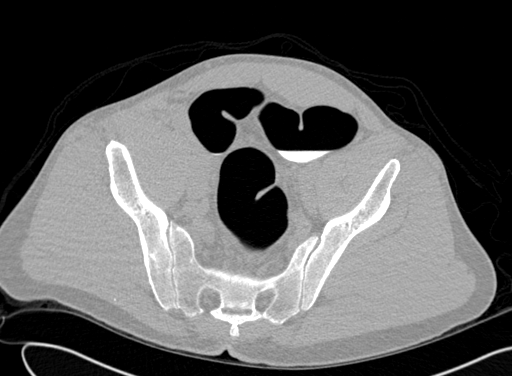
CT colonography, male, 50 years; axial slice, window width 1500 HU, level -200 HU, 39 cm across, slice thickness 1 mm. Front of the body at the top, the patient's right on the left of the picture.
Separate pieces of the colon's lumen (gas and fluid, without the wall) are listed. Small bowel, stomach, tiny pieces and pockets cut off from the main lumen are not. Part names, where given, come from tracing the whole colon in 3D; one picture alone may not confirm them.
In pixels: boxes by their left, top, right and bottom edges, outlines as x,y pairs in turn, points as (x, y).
Patient supine (face up): fluid settles along the back wall.
Height: about 9 cm below the iliac crests. 3 separate pieces of colon lumen.
1. Sigmoid colon, on the patient's right: outline (233,88,257,90,263,99,241,118,222,109,220,114,234,125,235,133,223,151,210,151,194,132,189,109,208,91); 2.6 cm wide; no fluid.
2. Upper rectum or lowest sigmoid colon, near the midline: (l=218, t=148, r=286, b=247); 3.6 cm wide; gas-filled, no fluid.
3. Sigmoid colon, on the patient's left: (l=259, t=103, r=357, b=161); 3.3 cm wide; fluid fills about 10%, tagged (760 HU), up to 10 mm deep, fluid at (l=278, t=149, r=330, b=161).